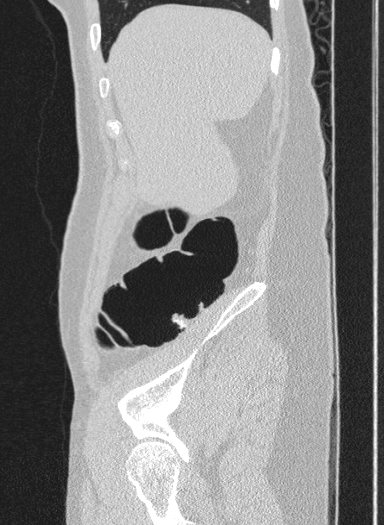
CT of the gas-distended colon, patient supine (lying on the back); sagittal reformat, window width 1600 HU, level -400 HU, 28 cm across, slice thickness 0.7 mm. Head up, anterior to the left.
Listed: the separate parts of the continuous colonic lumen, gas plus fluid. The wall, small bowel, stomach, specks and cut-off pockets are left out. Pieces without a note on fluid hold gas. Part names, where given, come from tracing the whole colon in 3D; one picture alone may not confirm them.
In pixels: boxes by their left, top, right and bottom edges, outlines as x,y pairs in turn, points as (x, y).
The plane lies 10 cm right of the midline. Colon lumen: 5 pieces.
Cecum at (l=96, t=328, r=112, b=346): 0.6 cm wide. Cecum near the ascending colon at (l=99, t=315, r=130, b=346): 0.6 cm wide. Ascending colon near the cecum at outline (216,217,232,223,237,246,235,264,221,279,222,292,205,307,201,300,193,317,174,312,169,319,180,331,174,338,157,346,134,345,102,308,105,293,117,284,127,290,124,275,149,259,154,257,161,264,166,254,175,251,192,256,193,252,182,249,185,237,199,222,217,222): 4.1 cm wide, gas-filled; some tagged residue lies along the wall. Right colic (hepatic) flexure at (l=134, t=210, r=172, b=249): 2.3 cm wide. Right colic (hepatic) flexure at (l=169, t=209, r=186, b=233): 1.0 cm wide.